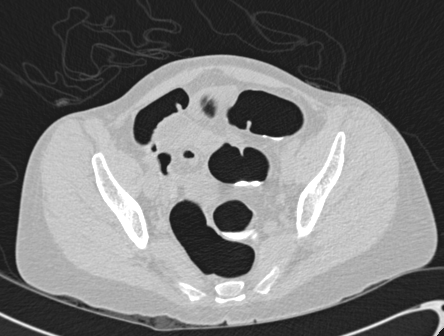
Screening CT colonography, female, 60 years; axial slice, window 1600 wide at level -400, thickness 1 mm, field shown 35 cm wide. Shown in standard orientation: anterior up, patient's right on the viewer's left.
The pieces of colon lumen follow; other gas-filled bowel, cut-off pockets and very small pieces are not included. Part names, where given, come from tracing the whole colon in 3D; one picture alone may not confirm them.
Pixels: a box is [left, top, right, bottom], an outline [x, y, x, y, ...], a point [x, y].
The fluid lies against the posterior wall of the bowel, so the patient is supine (lying on the back).
Level: about 8 cm below the iliac crests. Colon lumen: 4 pieces.
1. Sigmoid colon near the rectum, near the midline: outline [184, 201, 195, 204, 203, 214, 205, 224, 222, 239, 252, 249, 253, 260, 245, 273, 235, 276, 205, 273, 191, 259, 170, 222, 172, 209]; 2.9 cm wide; gas only.
2. Sigmoid colon, near the midline: [209, 144, 267, 185]; 2.6 cm wide; about 5% fluid, contrast-tagged, about 1000 HU, up to 5 mm deep, fluid at [234, 179, 260, 185].
3. Sigmoid colon, near the midline: [214, 201, 251, 237]; 2.5 cm wide; fluid fills about 15%, tagged bright, near 800 HU, up to 6 mm deep, fluid at [225, 230, 248, 237].
4. Sigmoid colon near the descending colon, on the patient's left: [228, 90, 302, 136]; 3.1 cm wide; gas, with bright residue at its wall.